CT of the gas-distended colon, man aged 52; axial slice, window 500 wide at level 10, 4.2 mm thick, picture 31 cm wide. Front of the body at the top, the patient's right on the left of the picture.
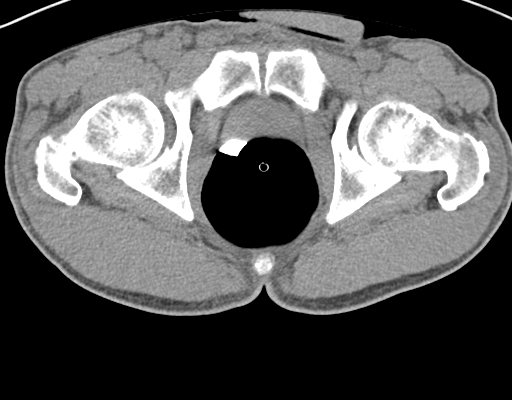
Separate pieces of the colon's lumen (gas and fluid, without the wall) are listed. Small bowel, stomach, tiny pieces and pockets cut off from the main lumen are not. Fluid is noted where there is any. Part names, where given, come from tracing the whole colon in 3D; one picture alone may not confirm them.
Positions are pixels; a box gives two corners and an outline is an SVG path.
The fluid lies against the front wall of the bowel, so the patient is prone.
The slice lies about 15 cm below the iliac crests. The open lumen of the colon shows in one place.
1. Rectum, near the midline: x1=202 y1=140 x2=316 y2=244; 6.1 cm wide; a little fluid, contrast-tagged, about 1170 HU, up to 9 mm deep, fluid at x1=220 y1=141 x2=243 y2=154.
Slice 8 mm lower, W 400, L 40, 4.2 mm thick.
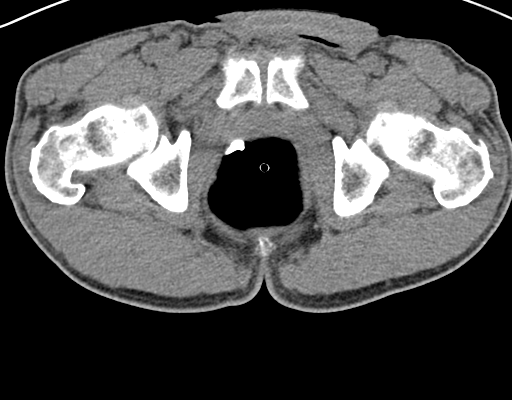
One piece of colon lumen.
1. Rectum, near the midline: x1=211 y1=140 x2=296 y2=222; 4.4 cm wide; a little fluid, contrast-tagged, about 1010 HU, up to 7 mm deep, fluid at x1=228 y1=142 x2=244 y2=153.
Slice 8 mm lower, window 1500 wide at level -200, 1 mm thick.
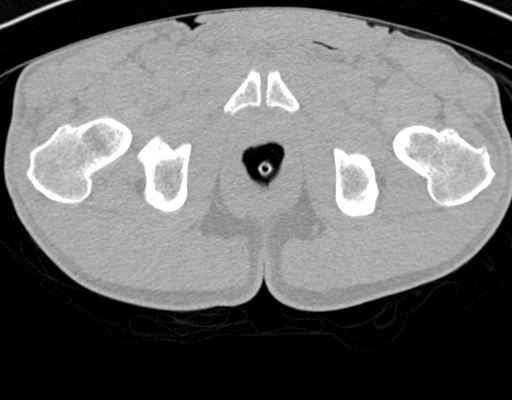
The open lumen of the colon shows in one place.
1. Rectum, near the midline: outline M268 144L278 145L282 148L283 154L275 171L273 164L267 158L262 160L257 165L256 170L262 178L266 179L270 176L266 182L252 177L243 158L247 150L251 148L255 149Z; 1.1 cm wide.